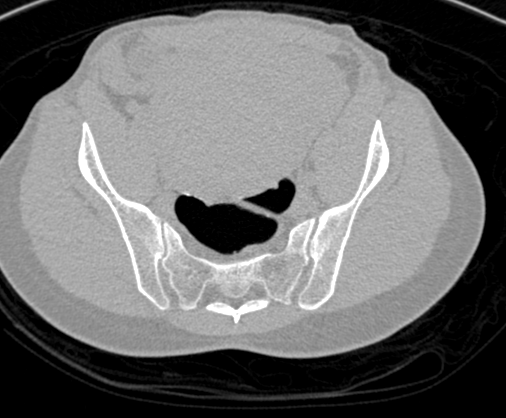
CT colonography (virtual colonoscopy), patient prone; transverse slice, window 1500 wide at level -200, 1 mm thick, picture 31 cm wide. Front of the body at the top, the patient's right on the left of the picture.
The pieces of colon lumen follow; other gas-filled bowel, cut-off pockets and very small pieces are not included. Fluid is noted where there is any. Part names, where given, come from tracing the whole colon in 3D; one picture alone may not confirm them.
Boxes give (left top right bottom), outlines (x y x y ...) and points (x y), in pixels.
The slice lies about 6 cm below the top of the iliac crests. Colon lumen: 2 pieces.
Colonic loop, near the midline, at outline (180 196 193 197 207 207 234 205 240 210 273 220 275 230 263 241 247 243 231 252 221 252 200 241 180 221 175 209): 2.9 cm wide. Colonic loop, near the midline, at outline (283 180 288 180 292 183 294 188 293 195 288 205 283 210 276 212 246 199 255 197 270 189 276 190 279 187 279 183): 1.3 cm wide.